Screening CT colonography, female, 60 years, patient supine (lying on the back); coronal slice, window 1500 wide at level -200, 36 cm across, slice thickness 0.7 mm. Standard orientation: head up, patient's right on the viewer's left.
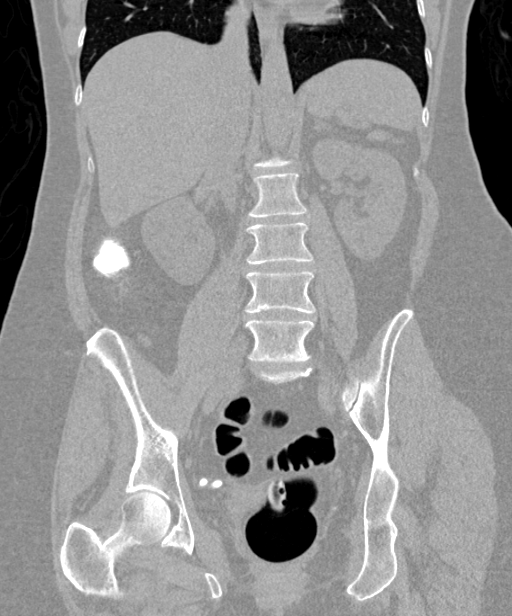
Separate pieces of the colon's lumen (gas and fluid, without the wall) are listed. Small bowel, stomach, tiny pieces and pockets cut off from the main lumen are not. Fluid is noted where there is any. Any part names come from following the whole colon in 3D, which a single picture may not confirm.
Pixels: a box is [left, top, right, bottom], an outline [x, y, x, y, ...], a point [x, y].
Colon lumen: 7 pieces.
1. Loop of colon, on the patient's right: [93, 240, 127, 273]; 1.9 cm wide; fluid-filled, almost no gas, tagged (1310 HU).
2. Loop of colon, near the midline: outline [221, 425, 237, 428, 238, 429, 231, 430, 229, 434, 233, 437, 241, 439, 237, 445, 224, 454, 219, 452, 217, 443, 216, 430]; 1.2 cm wide.
3. Loop of colon, near the midline: [225, 398, 249, 422]; 1.3 cm wide.
4. Loop of colon, near the midline: [226, 454, 248, 474]; 1.4 cm wide.
5. Rectum: [246, 481, 316, 561]; 3.3 cm wide.
6. Loop of colon, near the midline: [274, 413, 286, 424]; 0.5 cm wide.
7. Loop of colon, on the patient's left: outline [320, 428, 327, 429, 332, 436, 334, 454, 331, 460, 316, 464, 309, 456, 306, 456, 307, 466, 305, 467, 300, 463, 298, 469, 295, 470, 294, 465, 287, 458, 288, 469, 285, 470, 283, 467, 280, 467, 278, 456, 283, 450, 286, 452, 291, 444, 304, 436, 319, 438, 318, 429]; 1.7 cm wide.